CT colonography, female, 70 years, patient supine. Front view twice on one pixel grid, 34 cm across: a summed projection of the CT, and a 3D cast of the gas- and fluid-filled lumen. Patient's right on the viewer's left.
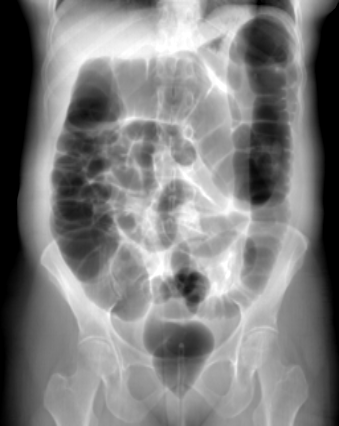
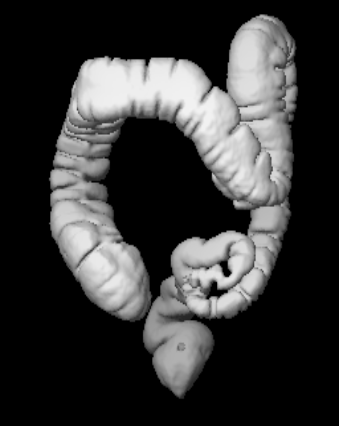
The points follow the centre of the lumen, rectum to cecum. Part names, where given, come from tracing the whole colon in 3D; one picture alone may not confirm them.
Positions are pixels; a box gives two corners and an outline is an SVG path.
Rectum: (x=178, y=388), (x=178, y=358), (x=174, y=338), (x=160, y=329).
Rectosigmoid region: (x=160, y=329), (x=176, y=300), (x=191, y=285).
Sigmoid colon: (x=191, y=285), (x=194, y=279), (x=193, y=252), (x=226, y=243), (x=245, y=257), (x=222, y=280), (x=193, y=277), (x=195, y=304), (x=230, y=304), (x=252, y=287).
Junction of the sigmoid and descending colon: (x=252, y=287), (x=262, y=261), (x=268, y=236), (x=274, y=219).
Descending colon: (x=274, y=219), (x=268, y=190), (x=272, y=151), (x=276, y=113), (x=275, y=76), (x=273, y=47).
Left colic (splenic) flexure: (x=273, y=47), (x=261, y=39), (x=256, y=46).
Transverse colon: (x=256, y=46), (x=254, y=81), (x=262, y=116), (x=272, y=154), (x=272, y=188), (x=246, y=178), (x=222, y=148), (x=202, y=115), (x=174, y=91), (x=137, y=92).
Right colic (hepatic) flexure: (x=137, y=92), (x=100, y=86), (x=92, y=107).
Ascending colon: (x=92, y=107), (x=89, y=125), (x=78, y=154), (x=73, y=194), (x=80, y=227), (x=81, y=234).
Upper cecum or lowest ascending colon: (x=81, y=234), (x=90, y=252).
Cecum: (x=90, y=252), (x=112, y=276), (x=117, y=284).
The colon measures 159 cm along its middle. It holds 2,340 mL of gas and 30 mL of fluid. Widest in the transverse colon, 5.2 cm. The splenic flexure is 18 cm and the hepatic flexure 13 cm above the top of the iliac crests.